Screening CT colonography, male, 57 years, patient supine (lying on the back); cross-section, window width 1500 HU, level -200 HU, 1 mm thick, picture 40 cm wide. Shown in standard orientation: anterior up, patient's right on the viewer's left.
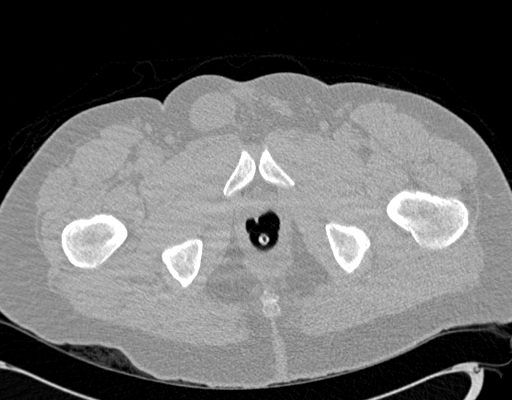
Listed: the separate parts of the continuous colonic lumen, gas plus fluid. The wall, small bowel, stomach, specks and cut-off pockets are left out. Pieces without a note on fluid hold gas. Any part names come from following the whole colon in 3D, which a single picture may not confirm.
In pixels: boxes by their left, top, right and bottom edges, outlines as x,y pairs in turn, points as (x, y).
Height: about 19 cm below the iliac crests. One piece of colon lumen.
Colon, near the midline, at outline (268,213,274,214,278,219,278,228,276,230,277,235,275,242,267,246,270,241,270,237,267,232,260,232,257,237,259,245,256,245,251,240,250,231,247,230,246,223,249,220,253,220,254,223,257,225,259,223,259,218): 1.4 cm wide.